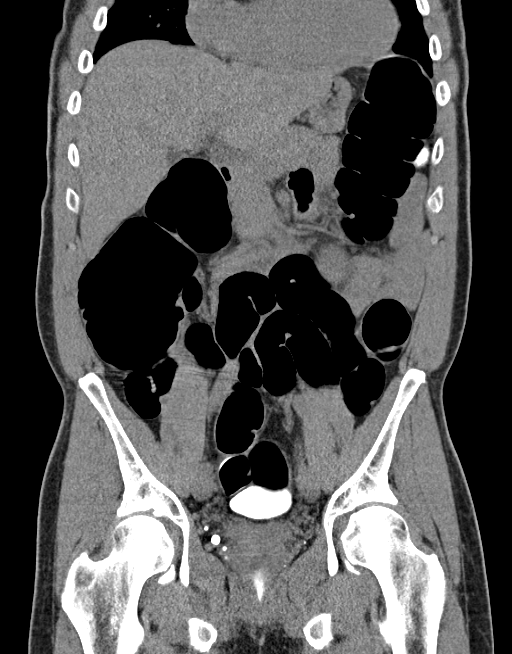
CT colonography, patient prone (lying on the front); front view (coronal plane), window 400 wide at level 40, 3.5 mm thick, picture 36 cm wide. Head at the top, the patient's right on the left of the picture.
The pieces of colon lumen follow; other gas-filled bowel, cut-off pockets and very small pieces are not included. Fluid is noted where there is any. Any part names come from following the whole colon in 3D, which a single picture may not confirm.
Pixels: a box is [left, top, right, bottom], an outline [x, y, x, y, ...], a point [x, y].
The open lumen of the colon shows in 8 places.
| Part | Side | Place | Width | Content |
| --- | --- | --- | --- | --- |
| colonic loop | on the patient's right | [79, 218, 194, 369] | 6.4 cm | gas |
| colonic loop | on the patient's right | [146, 160, 229, 250] | 4.4 cm | gas |
| colonic loop | near the midline | [217, 397, 262, 452] | 2.4 cm | gas |
| colonic loop | near the midline | [221, 457, 246, 493] | 1.6 cm | almost all gas |
| colonic loop | near the midline | [231, 487, 289, 518] | 2.1 cm | filled with fluid, contrast-tagged, about 750 HU |
| colonic loop | near the midline | [251, 445, 286, 485] | 2.2 cm | gas |
| colonic loop | on the patient's left | outline [391, 60, 408, 61, 418, 69, 433, 100, 434, 118, 429, 121, 431, 129, 424, 137, 408, 136, 420, 145, 412, 158, 399, 159, 411, 167, 404, 189, 398, 196, 378, 194, 394, 202, 394, 212, 388, 215, 389, 226, 377, 237, 360, 232, 359, 239, 348, 230, 348, 221, 355, 220, 357, 215, 341, 206, 342, 192, 337, 179, 343, 169, 363, 174, 358, 168, 345, 165, 344, 142, 348, 135, 363, 140, 360, 134, 349, 130, 350, 118, 361, 102, 372, 105, 366, 92, 374, 69, 377, 64] | 4.3 cm | gas |
| colonic loop | on the patient's left | [363, 300, 409, 347] | 2.9 cm | gas |